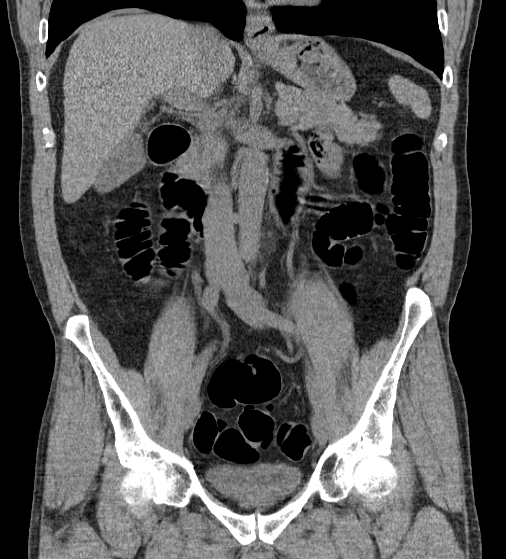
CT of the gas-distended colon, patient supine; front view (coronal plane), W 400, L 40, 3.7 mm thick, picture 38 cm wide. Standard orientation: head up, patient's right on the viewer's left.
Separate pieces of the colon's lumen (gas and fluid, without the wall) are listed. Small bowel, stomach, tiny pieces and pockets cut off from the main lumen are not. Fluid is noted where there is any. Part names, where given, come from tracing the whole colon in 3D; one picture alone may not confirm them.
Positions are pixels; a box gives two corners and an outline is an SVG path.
The open lumen of the colon shows in 5 places.
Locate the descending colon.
On the patient's left, x1=388 y1=154 x2=429 y2=251, 2.4 cm wide; on the patient's left, x1=394 y1=136 x2=418 y2=150, 1.0 cm wide.
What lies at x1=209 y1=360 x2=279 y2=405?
Sigmoid colon, 2.6 cm wide.
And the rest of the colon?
Sigmoid colon, near the midline, x1=240 y1=413 x2=272 y2=440, 1.7 cm wide.
Sigmoid colon, on the patient's left, outline M300 425L304 429L301 433V436L304 438L305 441H307L308 439V443L302 448L301 456L295 459L287 454L285 447L290 440L293 431Z, 1.2 cm wide.